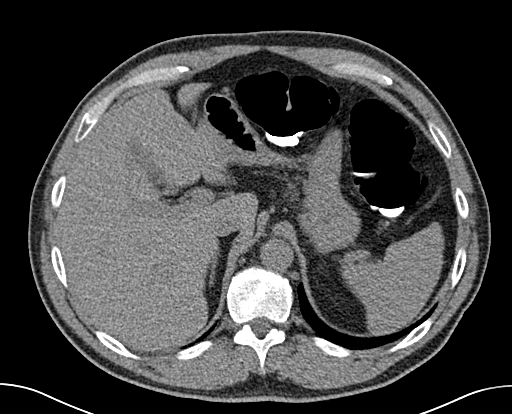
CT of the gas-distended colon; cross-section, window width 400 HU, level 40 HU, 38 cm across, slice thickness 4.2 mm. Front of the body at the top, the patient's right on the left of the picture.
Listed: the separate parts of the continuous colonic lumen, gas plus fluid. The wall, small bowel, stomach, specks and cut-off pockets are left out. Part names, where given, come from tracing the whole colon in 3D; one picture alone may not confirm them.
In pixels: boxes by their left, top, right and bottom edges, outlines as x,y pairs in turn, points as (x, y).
Patient supine: fluid settles along the back wall.
Height: about 16 cm above the top of the iliac crests. Colon lumen: 4 pieces.
Transverse colon, near the midline, at (l=237, t=79, r=250, b=99): 0.6 cm wide, gas only. Transverse colon, near the midline, at (l=243, t=73, r=328, b=145): 2.8 cm wide, fluid fills about 10%, tagged bright, near 1220 HU, up to 12 mm deep, fluid at (l=266, t=130, r=303, b=145). Left colic (splenic) flexure, on the patient's left, at (l=350, t=100, r=413, b=170): 3.5 cm wide, gas, with bright residue at its wall. Descending colon running into the left colic (splenic) flexure, on the patient's left, at outline (405,165,408,165,412,170,410,177,412,184,416,176,418,177,417,190,413,199,408,204,406,200,403,200,404,206,396,215,386,215,373,208,362,192,363,186,371,181,378,182,379,175,400,169): 2.5 cm wide, about 15% fluid, tagged (960 HU), up to 10 mm deep, fluid at (l=372, t=203, r=404, b=216).